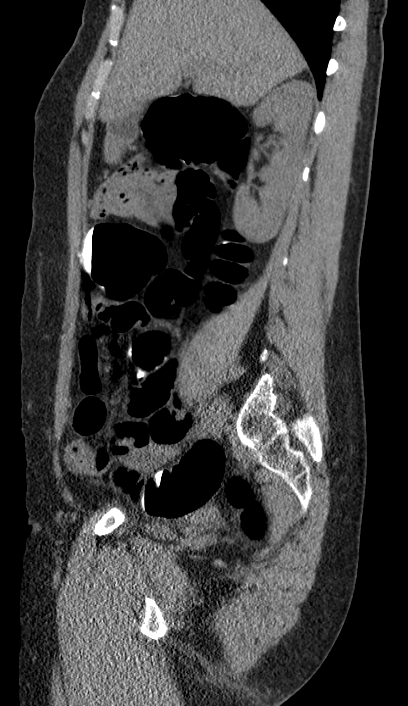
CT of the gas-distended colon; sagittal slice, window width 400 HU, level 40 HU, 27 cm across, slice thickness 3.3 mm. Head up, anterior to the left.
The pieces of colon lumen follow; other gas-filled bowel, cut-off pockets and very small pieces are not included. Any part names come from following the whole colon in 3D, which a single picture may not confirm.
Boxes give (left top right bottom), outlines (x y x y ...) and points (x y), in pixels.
Patient prone (face down): fluid settles along the front wall.
The plane lies 4 cm right of the midline. The open lumen of the colon shows in 10 places.
Transverse colon at (84 224 164 298): 3.8 cm wide, fluid fills about 10%, tagged bright, near 1250 HU, up to 7 mm deep, fluid at (84 230 94 275). Cecum at (129 334 166 365): 1.8 cm wide, almost all gas. Hepatic flexure at (144 95 245 164): 4.0 cm wide, filled with gas. Sigmoid colon at outline (204 443 217 446 222 455 222 472 217 487 202 503 181 514 167 516 149 512 146 505 148 484 151 482 153 492 158 493 164 473 172 477 174 468 179 467 190 452): 2.8 cm wide, gas, with bright residue at its wall. Cecum-ascending junction at (211 285 231 301): 0.9 cm wide, gas-filled, no fluid. Ascending colon at (214 262 243 281): 1.1 cm wide, filled with gas. Ascending colon at (220 244 248 260): 1.0 cm wide, gas only. Hepatic flexure running into the ascending colon at outline (244 141 244 154 238 166 232 168 224 166 222 164 222 161 226 158 226 156): 1.0 cm wide, filled with gas. Sigmoid colon near the rectum at (230 484 247 503): 0.9 cm wide, no fluid. Upper rectum or lowest sigmoid colon at (246 510 258 528): 0.6 cm wide, no fluid.